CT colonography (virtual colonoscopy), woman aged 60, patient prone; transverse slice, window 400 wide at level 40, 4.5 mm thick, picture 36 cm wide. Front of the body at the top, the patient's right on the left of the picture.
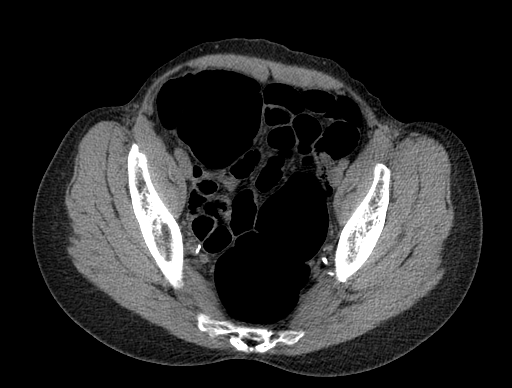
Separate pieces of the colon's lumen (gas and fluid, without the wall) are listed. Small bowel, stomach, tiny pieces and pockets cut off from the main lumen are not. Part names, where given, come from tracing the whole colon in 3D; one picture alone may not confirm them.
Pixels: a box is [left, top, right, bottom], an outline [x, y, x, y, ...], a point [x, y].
The slice lies about 8 cm below the iliac crests. The open lumen of the colon shows in 3 places.
1. Colon, on the patient's right: outline [186, 76, 189, 76, 190, 79, 184, 86, 184, 91, 180, 100, 176, 118, 170, 126, 162, 118, 159, 110, 158, 99, 162, 89, 168, 82, 173, 80, 182, 80]; 1.6 cm wide; gas-filled, no fluid.
2. Colon, near the midline: [179, 72, 260, 166]; 5.0 cm wide; filled with gas.
3. Colon, near the midline: outline [297, 176, 311, 180, 320, 192, 327, 219, 324, 237, 315, 252, 301, 263, 307, 274, 291, 306, 273, 319, 243, 318, 232, 312, 220, 293, 217, 264, 236, 248, 239, 238, 260, 234, 256, 225, 262, 207]; 5.5 cm wide; gas-filled, no fluid.
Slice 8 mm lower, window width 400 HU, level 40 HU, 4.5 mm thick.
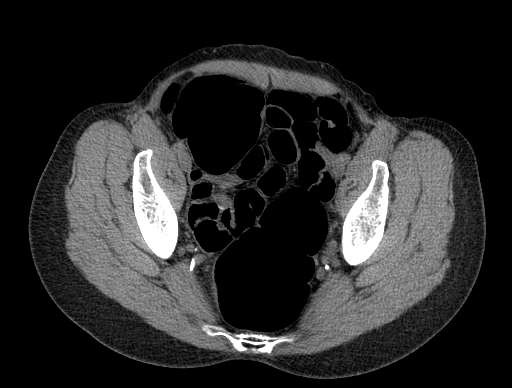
Colon lumen: 3 pieces.
1. Colon, on the patient's right: [164, 87, 175, 106]; 0.5 cm wide; filled with gas.
2. Colon, near the midline: [174, 76, 263, 172]; 5.0 cm wide; gas only.
3. Colon, near the midline: [218, 193, 325, 329]; 5.9 cm wide; no fluid.
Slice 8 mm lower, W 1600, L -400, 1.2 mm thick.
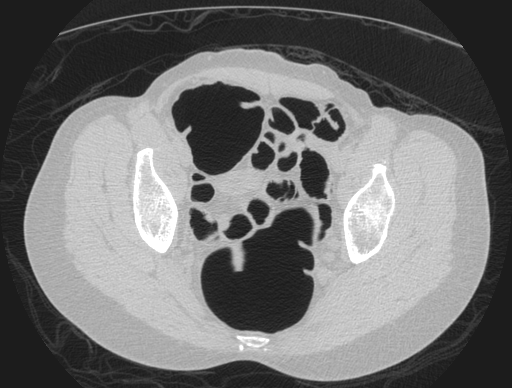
Colon lumen: 2 pieces.
1. Colon, near the midline: [172, 82, 263, 174]; 4.3 cm wide; filled with gas.
2. Colon, across the midline: [202, 209, 313, 332]; 5.2 cm wide; filled with gas.